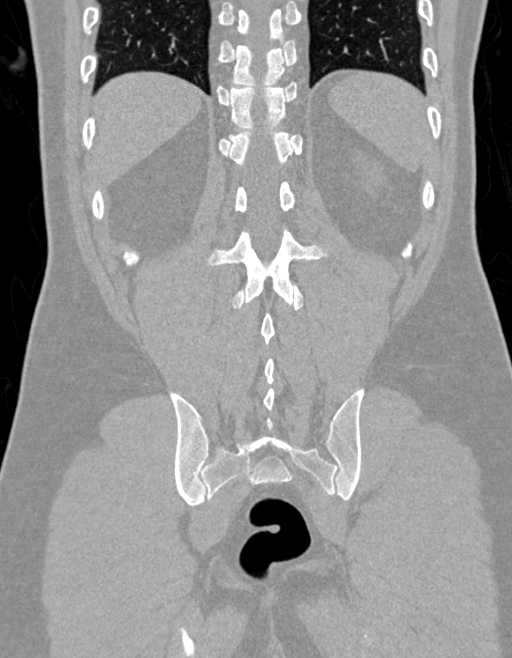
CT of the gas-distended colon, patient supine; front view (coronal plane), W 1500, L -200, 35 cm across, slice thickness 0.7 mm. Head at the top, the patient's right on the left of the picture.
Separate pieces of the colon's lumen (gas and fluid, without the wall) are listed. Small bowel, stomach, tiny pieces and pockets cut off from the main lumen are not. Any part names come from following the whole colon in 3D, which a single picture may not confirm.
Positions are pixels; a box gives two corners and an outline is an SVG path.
Colon lumen: one piece.
1. Rectum near the sigmoid colon, near the midline: outline M266 500L288 503L299 512L308 533L309 544L303 552L292 558L271 561L262 575L255 576L241 564L244 546L254 534H275L281 529L278 523L256 525L251 522L252 509Z; 2.2 cm wide; filled with gas.